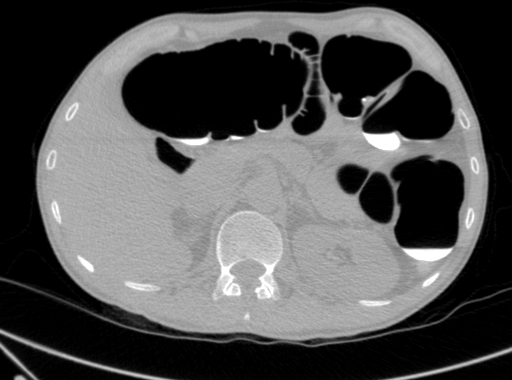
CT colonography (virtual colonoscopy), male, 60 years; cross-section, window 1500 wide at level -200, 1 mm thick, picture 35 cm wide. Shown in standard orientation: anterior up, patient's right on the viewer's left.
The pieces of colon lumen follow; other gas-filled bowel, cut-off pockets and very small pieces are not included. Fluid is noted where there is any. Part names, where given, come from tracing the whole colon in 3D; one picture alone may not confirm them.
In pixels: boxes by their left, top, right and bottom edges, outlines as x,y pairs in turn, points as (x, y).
The fluid lies against the posterior wall of the bowel, so the patient is supine (lying on the back).
Level: about 12 cm above the iliac crests. Colon lumen: 6 pieces.
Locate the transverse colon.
Across the midline, (l=122, t=39, r=306, b=144), 6.0 cm wide, under 5% fluid, tagged bright, near 630 HU, up to 8 mm deep, fluid at (l=175, t=133, r=210, b=144); on the patient's left, outline (343,35,397,45,410,58,406,71,375,95,367,94,359,99,360,112,353,116,340,111,343,95,330,90,322,72,326,44), 4.1 cm wide; on the patient's left, outline (414,71,427,74,445,89,453,116,449,129,441,136,430,138,408,137,395,129,396,148,385,150,372,145,362,134,365,121,400,91,406,77), 3.9 cm wide, 10% of it is fluid, tagged (1080 HU), up to 14 mm deep, fluid at (l=362, t=130, r=397, b=150).
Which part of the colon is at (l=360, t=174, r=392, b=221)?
Descending colon, 2.2 cm wide.
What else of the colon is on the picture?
Descending colon, on the patient's left, (l=339, t=166, r=366, b=192), 1.6 cm wide.
Descending colon, on the patient's left, (l=392, t=156, r=462, b=262), 4.3 cm wide, fluid fills about 10%, tagged (730 HU), up to 12 mm deep, fluid at (l=404, t=245, r=451, b=262).